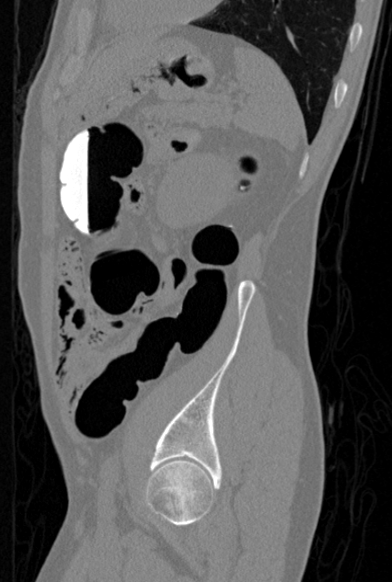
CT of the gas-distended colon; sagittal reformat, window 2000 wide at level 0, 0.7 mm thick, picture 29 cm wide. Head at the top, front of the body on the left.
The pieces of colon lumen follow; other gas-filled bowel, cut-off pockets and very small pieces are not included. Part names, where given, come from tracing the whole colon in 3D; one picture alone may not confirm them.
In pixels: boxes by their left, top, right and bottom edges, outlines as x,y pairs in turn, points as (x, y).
Position: prone (face down), as the fluid layers on the anterior side.
The plane lies 8 cm left of the midline. 5 separate pieces of colon lumen.
1. Transverse colon: (l=60, t=123, r=142, b=232); 4.1 cm wide; 40% of it is fluid, tagged (1070 HU), up to 23 mm deep, fluid at (l=60, t=128, r=90, b=232).
2. Sigmoid colon near the descending colon: outline (202,270,217,270,223,276,225,303,214,329,192,352,182,351,180,342,175,341,156,377,135,380,134,397,121,401,123,417,107,433,83,433,76,423,76,411,84,391,111,362,136,350,150,323,178,317,189,289,197,283,196,274); 3.2 cm wide; gas-filled, no fluid.
3. Transverse colon: (l=91, t=250, r=158, b=314); 3.7 cm wide; no fluid.
4. Descending colon: (l=192, t=225, r=237, b=264); 2.7 cm wide; gas only.
5. Descending colon: (l=242, t=158, r=254, b=171); 0.8 cm wide; no fluid.